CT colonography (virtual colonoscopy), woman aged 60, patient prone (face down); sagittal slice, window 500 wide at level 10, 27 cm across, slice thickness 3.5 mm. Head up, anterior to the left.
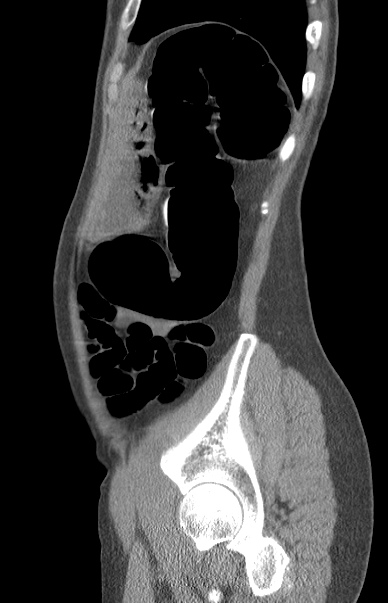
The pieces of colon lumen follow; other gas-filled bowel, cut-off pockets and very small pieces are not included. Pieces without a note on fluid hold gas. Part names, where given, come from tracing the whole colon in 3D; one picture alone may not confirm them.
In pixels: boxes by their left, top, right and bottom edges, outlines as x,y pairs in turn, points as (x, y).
The plane lies 9 cm left of the midline. Colon lumen: one piece.
1. Colon: outline (210,25,232,31,231,42,244,36,257,44,266,57,258,66,273,68,271,84,284,97,267,109,286,109,288,120,278,142,254,154,230,153,218,133,226,108,204,67,196,67,205,99,179,100,190,110,208,110,201,126,216,150,211,157,231,173,236,248,220,302,195,318,173,318,113,302,93,279,90,262,97,248,135,237,159,248,172,288,182,277,163,211,177,188,166,178,177,160,165,161,156,142,155,113,168,105,156,102,167,98,151,92,149,81,166,41); 4.8 cm wide; a little fluid, tagged (250 HU), up to 5 mm deep, fluid at (l=163, t=200, r=169, b=223).